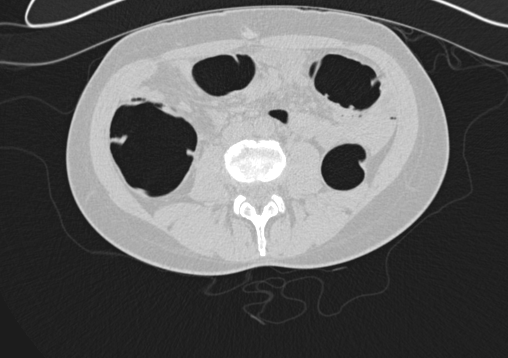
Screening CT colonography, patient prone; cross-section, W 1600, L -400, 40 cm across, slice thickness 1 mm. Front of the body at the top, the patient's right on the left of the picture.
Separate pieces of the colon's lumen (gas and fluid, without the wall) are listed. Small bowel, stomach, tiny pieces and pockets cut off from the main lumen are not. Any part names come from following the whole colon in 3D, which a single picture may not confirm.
Pixels: a box is [left, top, right, bottom], an outline [x, y, x, y, ...], a point [x, y].
The slice lies about 3 cm above the iliac crests. Colon lumen: 4 pieces.
1. Ascending colon near the cecum, on the patient's right: [110, 102, 196, 195]; 5.0 cm wide; gas-filled, no fluid.
2. Transverse colon, on the patient's right: [193, 55, 254, 95]; 3.0 cm wide; no fluid.
3. Transverse colon, on the patient's left: [315, 55, 379, 109]; 3.5 cm wide; no fluid.
4. Descending colon, on the patient's left: [322, 144, 364, 189]; 2.9 cm wide; filled with gas.
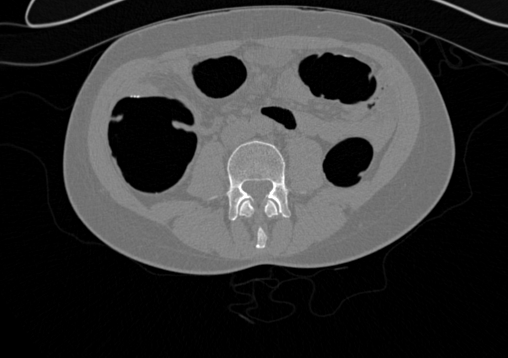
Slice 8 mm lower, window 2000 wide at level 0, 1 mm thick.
4 separate pieces of colon lumen.
1. Ascending colon near the cecum, on the patient's right: [108, 97, 196, 192]; 5.4 cm wide; filled with gas.
2. Transverse colon, on the patient's right: [193, 56, 246, 97]; 3.0 cm wide; filled with gas.
3. Transverse colon, on the patient's left: [299, 53, 375, 103]; 3.4 cm wide; filled with gas.
4. Descending colon, on the patient's left: [323, 138, 372, 186]; 2.8 cm wide; no fluid.
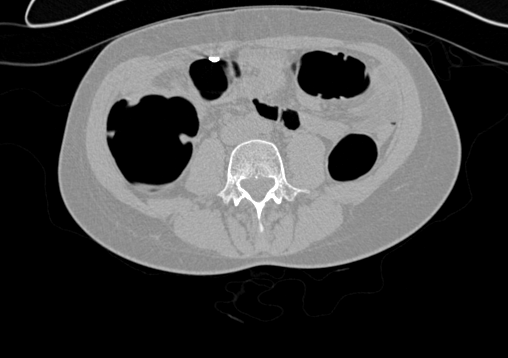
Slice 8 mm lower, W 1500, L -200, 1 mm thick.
4 separate pieces of colon lumen.
1. Ascending colon near the cecum, on the patient's right: [107, 95, 198, 183]; 5.2 cm wide; filled with gas.
2. Transverse colon, on the patient's right: [190, 59, 226, 99]; 2.4 cm wide; gas-filled; some tagged residue lies along the wall.
3. Transverse colon, on the patient's left: [298, 51, 368, 98]; 3.2 cm wide; no fluid.
4. Descending colon, on the patient's left: [328, 134, 376, 180]; 3.1 cm wide; gas only.